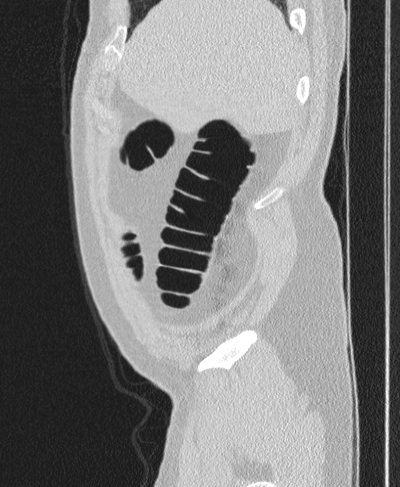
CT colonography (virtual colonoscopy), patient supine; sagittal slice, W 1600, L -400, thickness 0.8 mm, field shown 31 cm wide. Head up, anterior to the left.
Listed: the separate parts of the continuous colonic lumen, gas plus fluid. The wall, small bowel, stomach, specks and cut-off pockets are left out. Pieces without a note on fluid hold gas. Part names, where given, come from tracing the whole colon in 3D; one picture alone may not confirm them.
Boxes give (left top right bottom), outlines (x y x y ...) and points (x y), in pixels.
The plane lies 13 cm right of the midline. Colon lumen: 5 pieces.
Transverse colon at outline (154 120 169 128 173 136 172 142 161 157 156 157 153 150 146 144 145 147 153 162 141 169 135 169 131 167 126 153 124 162 122 160 121 152 125 140 140 125): 2.1 cm wide. Ascending colon at (156 267 200 293): 1.7 cm wide. Ascending colon at (159 248 207 270): 1.3 cm wide. Right colic (hepatic) flexure running into the ascending colon at outline (213 121 224 121 234 128 253 153 253 162 245 166 247 172 212 236 209 251 168 244 161 235 167 227 196 235 208 234 169 223 166 215 168 207 185 213 171 203 174 190 205 201 176 183 183 168 203 180 210 179 186 163 191 152 209 156 212 152 194 146 207 140 199 132): 3.1 cm wide. Ascending colon near the cecum at (162 294 188 307): 0.9 cm wide.